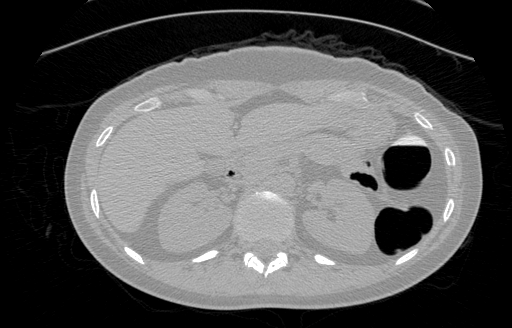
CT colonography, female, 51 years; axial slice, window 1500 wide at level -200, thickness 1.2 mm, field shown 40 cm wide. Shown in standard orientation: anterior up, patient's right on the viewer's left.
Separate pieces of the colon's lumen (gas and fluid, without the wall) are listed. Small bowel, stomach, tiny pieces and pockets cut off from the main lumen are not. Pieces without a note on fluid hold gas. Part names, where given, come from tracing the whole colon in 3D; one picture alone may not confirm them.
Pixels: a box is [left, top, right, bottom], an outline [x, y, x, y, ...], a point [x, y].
Position: prone (face down), as the fluid layers on the front side.
Height: about 15 cm above the iliac crests. Colon lumen: 2 pieces.
1. Descending colon running into the splenic flexure, on the patient's left: [375, 207, 431, 254]; 3.0 cm wide.
2. Splenic flexure, on the patient's left: [383, 136, 430, 188]; 3.5 cm wide; fluid fills about 15%, tagged (360 HU), up to 9 mm deep, fluid at [392, 136, 426, 147].
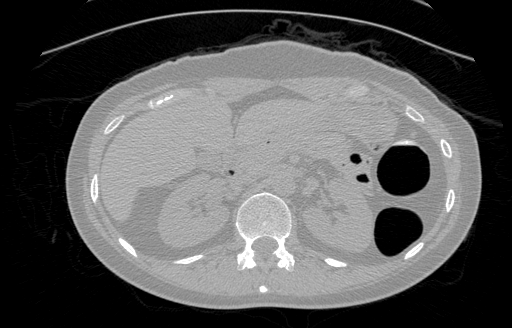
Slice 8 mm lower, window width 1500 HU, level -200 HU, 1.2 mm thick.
The open lumen of the colon shows in 2 places.
1. Descending colon near the splenic flexure, on the patient's left: [374, 208, 421, 255]; 3.2 cm wide.
2. Splenic flexure running into the transverse colon, on the patient's left: [377, 140, 428, 194]; 3.9 cm wide; fluid fills about 5%, tagged (330 HU), up to 5 mm deep, fluid at [395, 140, 414, 146].
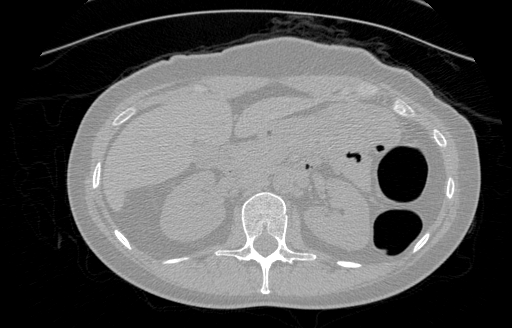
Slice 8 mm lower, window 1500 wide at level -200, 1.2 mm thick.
Colon lumen: 2 pieces.
1. Descending colon near the splenic flexure, on the patient's left: [374, 210, 421, 254]; 3.2 cm wide.
2. Transverse colon near the splenic flexure, on the patient's left: [378, 147, 427, 201]; 3.8 cm wide.